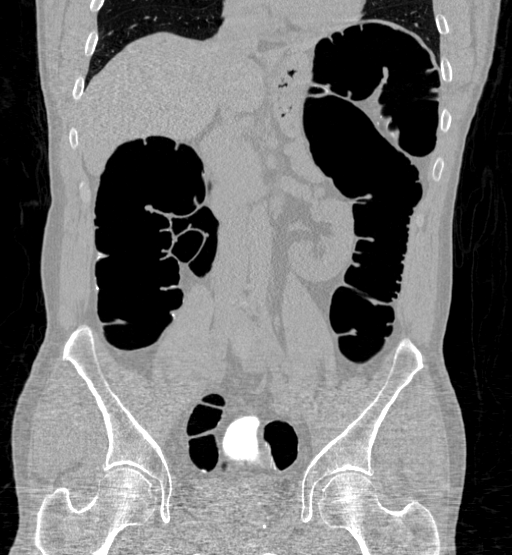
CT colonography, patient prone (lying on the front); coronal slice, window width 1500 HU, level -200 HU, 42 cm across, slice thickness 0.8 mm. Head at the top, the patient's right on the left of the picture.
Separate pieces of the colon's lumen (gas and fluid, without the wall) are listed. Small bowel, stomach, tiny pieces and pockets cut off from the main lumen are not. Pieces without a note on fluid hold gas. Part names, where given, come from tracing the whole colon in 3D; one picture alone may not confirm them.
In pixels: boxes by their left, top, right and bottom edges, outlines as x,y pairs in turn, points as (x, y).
The open lumen of the colon shows in 8 places.
Stretch from the hepatic flexure to the cecum-ascending junction, on the patient's right, at (l=95, t=137, r=204, b=349): 5.0 cm wide, gas, with bright residue at its wall. Sigmoid colon, on the patient's right, at (l=187, t=405, r=221, b=434): 1.9 cm wide. Sigmoid colon, on the patient's right, at (l=189, t=435, r=217, b=471): 2.2 cm wide. Sigmoid colon, on the patient's right, at (l=203, t=394, r=223, b=405): 0.8 cm wide. Rectosigmoid region, near the midline, at (l=223, t=416, r=259, b=458): 2.7 cm wide, filled with fluid, tagged bright, near 910 HU. Sigmoid colon, on the patient's left, at (l=264, t=421, r=297, b=470): 2.2 cm wide, gas-filled; some tagged residue lies along the wall. Descending colon near the sigmoid colon, on the patient's left, at outline (328,95,359,109,414,166,414,182,421,188,405,224,396,297,386,302,360,296,393,311,385,323,390,333,362,361,340,350,339,338,358,331,336,332,330,308,340,287,368,294,347,283,345,274,351,265,361,265,353,259,362,252,358,241,375,241,355,233,353,213,354,204,367,202,359,199,373,195,345,195,314,160,304,105,309,97): 5.5 cm wide. Left colic (splenic) flexure running into the transverse colon, on the patient's left, at outline (366,24,379,24,410,35,428,54,432,67,424,73,437,72,438,86,428,89,435,95,427,98,437,102,435,142,426,154,413,155,401,147,400,130,390,128,392,116,382,112,385,104,379,98,388,82,386,66,381,67,379,82,361,99,351,98,349,89,342,95,332,90,329,82,313,80,319,41,327,38,332,43,335,32,342,36,346,28,359,26,361,31): 4.6 cm wide, gas-filled; some tagged residue lies along the wall.